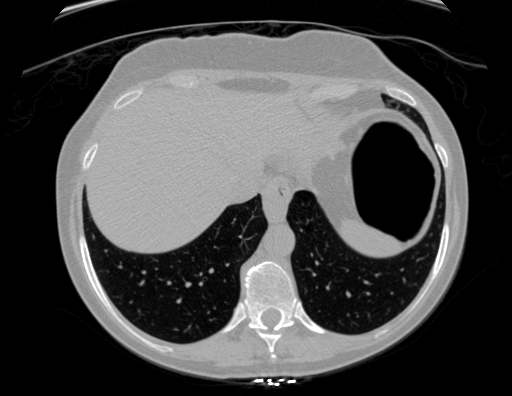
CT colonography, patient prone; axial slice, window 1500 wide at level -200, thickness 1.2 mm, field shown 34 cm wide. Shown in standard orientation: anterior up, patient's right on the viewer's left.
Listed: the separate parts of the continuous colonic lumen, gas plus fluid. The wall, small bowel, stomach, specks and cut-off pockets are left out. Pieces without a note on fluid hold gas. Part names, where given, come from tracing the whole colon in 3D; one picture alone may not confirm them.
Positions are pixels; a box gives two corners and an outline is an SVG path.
Level: about 19 cm above the top of the iliac crests. The open lumen of the colon shows in one place.
1. Left colic (splenic) flexure, on the patient's left: x1=352 y1=122 x2=434 y2=240; 5.4 cm wide.